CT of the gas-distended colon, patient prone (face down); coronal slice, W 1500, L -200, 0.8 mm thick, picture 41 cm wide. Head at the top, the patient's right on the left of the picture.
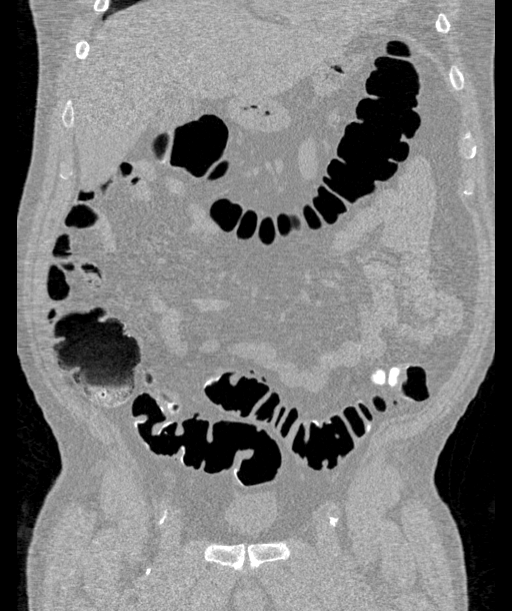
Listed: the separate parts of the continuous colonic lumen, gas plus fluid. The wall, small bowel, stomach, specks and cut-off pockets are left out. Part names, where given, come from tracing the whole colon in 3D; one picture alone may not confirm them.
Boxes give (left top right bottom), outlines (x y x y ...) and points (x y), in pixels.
Colon lumen: 22 pieces.
1. Cecum near the ascending colon, on the patient's right: (55 308 137 399); 4.6 cm wide; almost all gas.
2. Sigmoid colon, on the patient's right: outline (144 393 154 400 164 417 151 425 152 436 159 436 173 423 174 435 181 436 185 431 183 422 195 414 196 420 207 421 208 443 214 438 213 425 221 421 252 425 257 432 263 430 280 455 273 477 252 484 239 478 242 461 254 454 251 447 238 448 228 467 213 472 204 469 203 458 197 468 186 464 184 444 171 454 155 452 134 424 145 423 149 418 147 413 133 414 134 401); 2.4 cm wide; gas-filled; some tagged residue lies along the wall.
3. Transverse colon near the right colic (hepatic) flexure, on the patient's right: (152 134 168 161); 1.3 cm wide; a trace of fluid.
4. Transverse colon, on the patient's right: (171 115 227 176); 3.7 cm wide; gas only.
5. Sigmoid colon, near the midline: outline (225 373 230 373 228 382 232 386 235 386 242 377 253 378 258 383 267 386 266 391 257 399 246 415 241 415 239 408 224 408 220 402 213 401 206 393 205 388 217 382); 2.1 cm wide; gas-filled; some tagged residue lies along the wall.
6. Transverse colon, on the patient's right: (209 163 226 178); 0.8 cm wide; filled with gas.
7. Transverse colon, on the patient's right: (211 200 241 231); 1.9 cm wide; filled with gas.
8. Transverse colon, near the midline: (237 211 256 238); 1.2 cm wide; gas-filled, no fluid.
9. Sigmoid colon, near the midline: outline (273 393 277 395 278 402 272 409 270 419 268 421 268 416 263 419 257 418 258 414 256 412); 1.0 cm wide; gas-filled, no fluid.
10. Transverse colon, near the midline: (259 218 274 243); 1.1 cm wide; gas only.
11. Transverse colon, near the midline: (278 215 290 234); 1.0 cm wide; gas-filled, no fluid.
12. Sigmoid colon, on the patient's left: (281 408 296 435); 0.6 cm wide; gas-filled, no fluid.
13. Sigmoid colon, on the patient's left: outline (334 416 343 422 351 438 352 447 342 455 339 453 335 458 336 463 332 467 328 466 329 460 326 457 321 460 320 468 314 468 309 464 306 455 301 456 292 448 294 439 301 424 303 428 302 439 306 444 310 438 311 424 313 423 320 429 324 423 331 424 331 418); 2.5 cm wide; filled with gas.
14. Transverse colon, on the patient's left: (304 206 320 228); 0.9 cm wide; no fluid.
15. Transverse colon, on the patient's left: outline (320 187 323 187 325 190 337 198 342 203 345 209 345 211 336 214 336 218 332 223 327 222 314 205 313 200 319 196 318 190); 1.8 cm wide; gas only.
16. Transverse colon near the left colic (splenic) flexure, on the patient's left: outline (380 57 405 61 415 71 416 104 410 109 417 114 419 124 412 136 400 134 399 142 408 147 406 157 399 161 387 159 396 165 395 171 384 180 375 179 370 192 351 202 334 191 324 177 331 179 328 166 332 160 346 163 338 155 338 147 348 125 364 122 357 117 359 102 380 98 366 88 367 79 378 69 375 61); 3.9 cm wide; gas only.
17. Sigmoid colon, on the patient's left: outline (347 407 353 407 362 421 363 433 360 435 358 435 355 432 350 421 345 415 344 411); 0.9 cm wide; gas-filled, no fluid.
18. Sigmoid colon, on the patient's left: (359 404 371 418); 0.4 cm wide; gas-filled, no fluid.
19. Sigmoid-descending junction, on the patient's left: (373 367 401 383); 1.0 cm wide; filled with fluid, tagged (770 HU).
20. Sigmoid colon, on the patient's left: (374 397 384 409); 0.7 cm wide; gas-filled, no fluid.
21. Left colic (splenic) flexure, on the patient's left: (387 41 409 55); 1.1 cm wide; gas-filled, no fluid.
22. Sigmoid-descending junction, on the patient's left: (403 367 428 399); 1.5 cm wide; gas only.